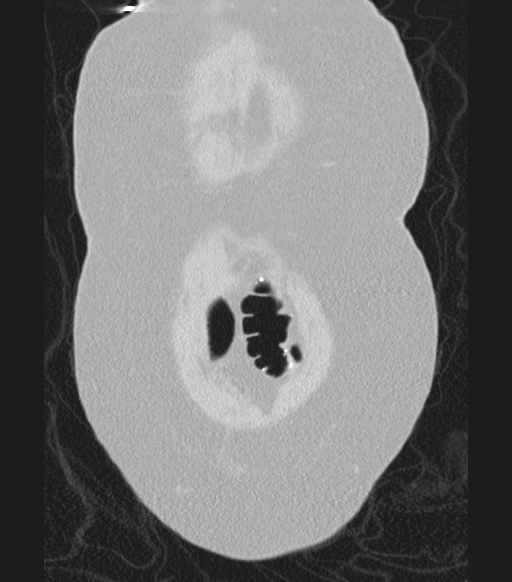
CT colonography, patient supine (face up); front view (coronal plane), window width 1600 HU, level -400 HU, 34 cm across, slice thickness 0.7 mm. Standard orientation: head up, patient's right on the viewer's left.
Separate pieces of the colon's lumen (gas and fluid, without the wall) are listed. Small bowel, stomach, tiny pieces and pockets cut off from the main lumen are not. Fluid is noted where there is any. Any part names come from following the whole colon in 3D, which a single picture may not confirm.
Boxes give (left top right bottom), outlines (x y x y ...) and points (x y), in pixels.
Colon lumen: one piece.
1. Transverse colon, near the midline: (242 296 288 375); 1.8 cm wide.